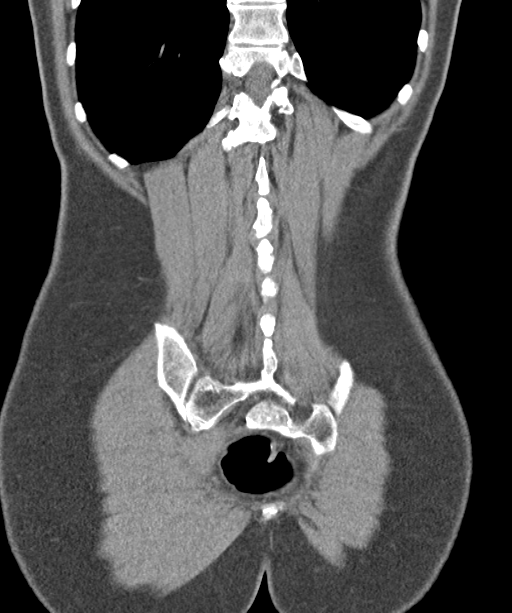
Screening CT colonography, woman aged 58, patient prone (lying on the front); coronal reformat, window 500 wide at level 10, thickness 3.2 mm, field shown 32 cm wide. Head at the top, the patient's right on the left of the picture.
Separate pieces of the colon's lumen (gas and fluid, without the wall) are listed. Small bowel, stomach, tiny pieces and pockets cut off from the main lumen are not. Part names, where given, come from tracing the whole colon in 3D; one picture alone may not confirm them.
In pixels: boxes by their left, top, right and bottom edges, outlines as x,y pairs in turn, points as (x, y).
One piece of colon lumen.
1. Upper rectum or lowest sigmoid colon, near the midline: (l=223, t=439, r=288, b=491); 2.5 cm wide; filled with gas.